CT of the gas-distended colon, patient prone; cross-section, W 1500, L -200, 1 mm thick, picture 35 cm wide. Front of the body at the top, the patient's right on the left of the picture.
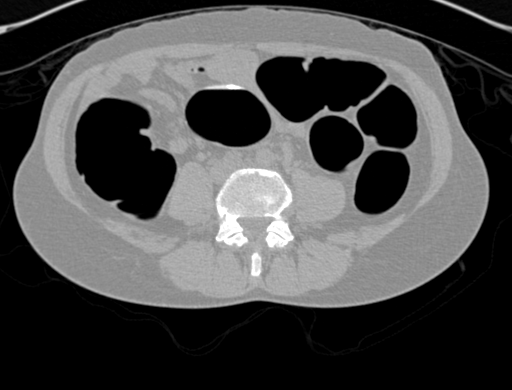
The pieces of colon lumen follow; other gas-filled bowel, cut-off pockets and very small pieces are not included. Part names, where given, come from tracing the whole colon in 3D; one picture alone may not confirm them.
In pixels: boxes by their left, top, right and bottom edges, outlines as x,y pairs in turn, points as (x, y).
The slice lies at the top of the iliac crests. Colon lumen: 6 pieces.
| Part | Side | Place | Width | Content |
| --- | --- | --- | --- | --- |
| ascending colon | on the patient's right | (l=76, t=99, r=175, b=218) | 4.8 cm | gas-filled, no fluid |
| sigmoid colon | near the midline | (l=186, t=85, r=269, b=145) | 3.9 cm | a little fluid, contrast-tagged, about 800 HU, up to 3 mm deep, fluid at (l=220, t=85, r=241, b=89) |
| transverse colon | on the patient's left | (l=256, t=57, r=385, b=121) | 3.4 cm | filled with gas |
| sigmoid colon | on the patient's left | (l=310, t=116, r=362, b=170) | 3.2 cm | no fluid |
| descending colon near the sigmoid colon | on the patient's left | (l=355, t=151, r=408, b=212) | 3.2 cm | gas-filled, no fluid |
| transverse colon | on the patient's left | (l=357, t=85, r=416, b=147) | 3.4 cm | gas-filled, no fluid |